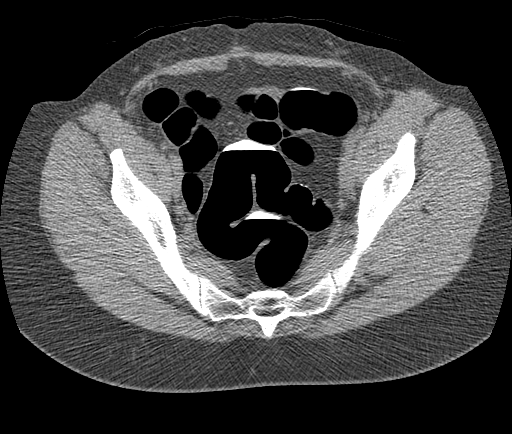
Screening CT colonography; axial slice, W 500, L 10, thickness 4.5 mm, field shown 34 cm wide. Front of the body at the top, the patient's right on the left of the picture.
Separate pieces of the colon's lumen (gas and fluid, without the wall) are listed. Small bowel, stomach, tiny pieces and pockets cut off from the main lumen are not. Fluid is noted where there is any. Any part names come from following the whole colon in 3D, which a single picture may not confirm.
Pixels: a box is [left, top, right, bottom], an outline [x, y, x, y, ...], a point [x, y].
Position: prone (face down), as the fluid layers on the front side.
Height: about 9 cm below the top of the iliac crests. 2 separate pieces of colon lumen.
1. Sigmoid colon near the rectum, across the midline: outline [241, 141, 271, 147, 289, 172, 282, 192, 287, 194, 296, 185, 305, 188, 311, 197, 310, 205, 315, 207, 320, 201, 328, 213, 324, 226, 309, 228, 296, 220, 291, 211, 264, 207, 258, 201, 257, 175, 248, 174, 250, 207, 230, 220, 228, 227, 234, 229, 248, 222, 250, 215, 262, 213, 276, 217, 276, 221, 296, 228, 306, 237, 297, 264, 278, 284, 266, 282, 256, 264, 258, 255, 271, 245, 272, 233, 239, 258, 219, 256, 206, 247, 199, 235, 198, 221, 214, 183, 218, 160, 227, 146]; 2.8 cm wide; fluid fills about 5%, contrast-tagged, about 1170 HU, up to 7 mm deep, fluid at [224, 141, 272, 151] and [248, 213, 276, 220].
2. Sigmoid colon, on the patient's left: [281, 91, 354, 134]; 2.5 cm wide; gas-filled; some tagged residue lies along the wall.
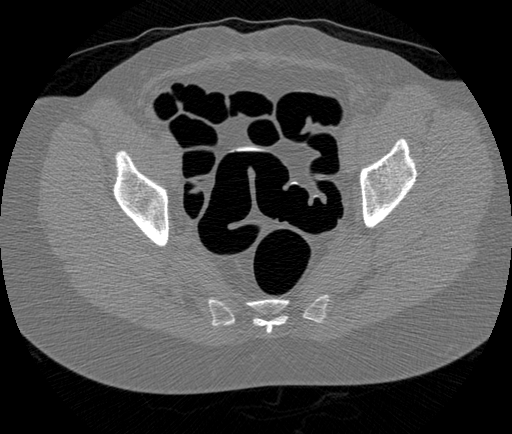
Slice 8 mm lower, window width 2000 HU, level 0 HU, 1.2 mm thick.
The open lumen of the colon shows in 3 places.
1. Sigmoid colon, across the midline: outline [240, 147, 260, 148, 262, 153, 278, 159, 288, 175, 281, 189, 287, 191, 293, 185, 303, 188, 308, 206, 313, 205, 315, 198, 327, 203, 326, 194, 317, 184, 331, 182, 340, 195, 342, 208, 335, 225, 313, 233, 264, 214, 256, 199, 256, 172, 248, 165, 245, 170, 250, 208, 243, 218, 229, 222, 226, 228, 252, 225, 257, 228, 256, 236, 248, 247, 234, 253, 208, 249, 201, 240, 198, 224, 209, 205, 219, 164, 232, 149]; 2.7 cm wide; a little fluid, contrast-tagged, about 690 HU, up to 4 mm deep, fluid at [231, 147, 261, 152].
2. Upper rectum or lowest sigmoid colon, near the midline: [254, 230, 309, 294]; 3.5 cm wide.
3. Sigmoid colon, on the patient's left: outline [298, 92, 328, 97, 336, 100, 339, 105, 340, 119, 336, 124, 325, 125, 317, 120, 313, 121, 309, 114, 298, 133, 309, 133, 309, 138, 327, 134, 334, 139, 338, 168, 333, 173, 312, 172, 311, 165, 322, 156, 321, 152, 311, 146, 307, 138, 295, 140, 286, 137, 282, 131, 277, 119, 277, 104, 285, 95]; 2.1 cm wide.
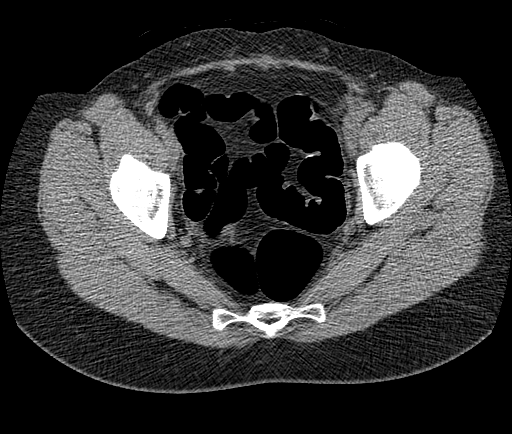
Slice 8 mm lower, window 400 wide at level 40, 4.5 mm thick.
The open lumen of the colon shows in 4 places.
1. Sigmoid colon, near the midline: outline [226, 185, 235, 185, 242, 191, 242, 211, 235, 219, 228, 220, 209, 229, 210, 226, 208, 222, 217, 205, 220, 193]; 1.8 cm wide.
2. Rectum, near the midline: [215, 252, 254, 290]; 1.9 cm wide.
3. Sigmoid colon, on the patient's left: outline [297, 96, 307, 102, 306, 123, 319, 122, 331, 129, 339, 149, 341, 171, 325, 172, 322, 176, 338, 181, 342, 187, 344, 218, 330, 231, 311, 230, 269, 214, 258, 197, 259, 188, 276, 178, 283, 191, 293, 189, 305, 210, 310, 208, 311, 201, 318, 207, 322, 205, 323, 196, 313, 193, 298, 175, 303, 162, 320, 157, 322, 151, 306, 151, 280, 136, 279, 108]; 1.9 cm wide.
4. Upper rectum or lowest sigmoid colon, near the midline: [258, 231, 320, 300]; 3.7 cm wide.